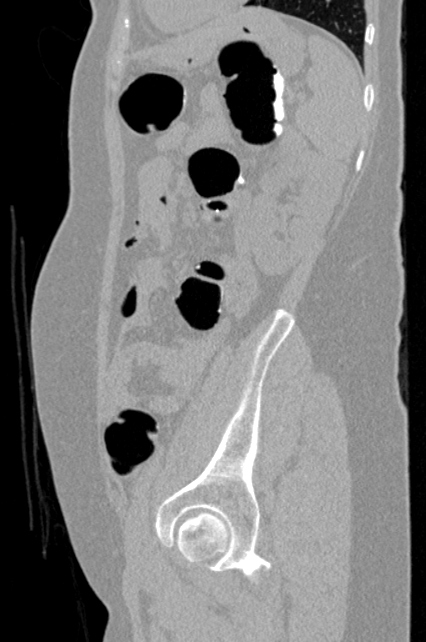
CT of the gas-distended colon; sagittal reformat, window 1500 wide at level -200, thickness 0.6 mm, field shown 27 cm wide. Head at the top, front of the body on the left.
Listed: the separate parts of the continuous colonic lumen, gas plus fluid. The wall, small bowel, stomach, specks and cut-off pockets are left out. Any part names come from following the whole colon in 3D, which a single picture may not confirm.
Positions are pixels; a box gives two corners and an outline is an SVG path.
Patient supine: fluid settles along the posterior wall.
The plane lies 8 cm left of the midline. Colon lumen: 6 pieces.
| Part | Place | Width | Content |
| --- | --- | --- | --- |
| sigmoid colon | x1=105 y1=410 x2=154 y2=474 | 2.6 cm | gas only |
| transverse colon | x1=119 y1=74 x2=182 y2=131 | 3.2 cm | gas only |
| descending colon | x1=176 y1=279 x2=222 y2=329 | 2.5 cm | almost all gas |
| descending colon | x1=189 y1=149 x2=242 y2=196 | 2.9 cm | a little fluid, tagged bright, near 420 HU, up to 6 mm deep, fluid at x1=233 y1=179 x2=242 y2=186 |
| descending colon | x1=197 y1=262 x2=222 y2=279 | 0.9 cm | gas-filled, no fluid |
| descending colon running into the left colic (splenic) flexure | x1=219 y1=41 x2=283 y2=143 | 3.4 cm | 15% of it is fluid, tagged bright, near 830 HU, up to 8 mm deep, fluid at x1=271 y1=66 x2=283 y2=134 |